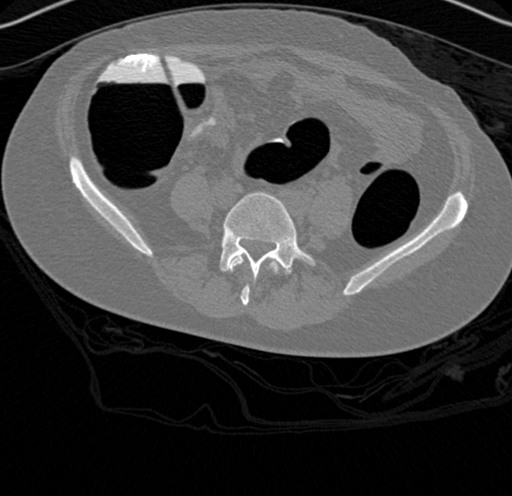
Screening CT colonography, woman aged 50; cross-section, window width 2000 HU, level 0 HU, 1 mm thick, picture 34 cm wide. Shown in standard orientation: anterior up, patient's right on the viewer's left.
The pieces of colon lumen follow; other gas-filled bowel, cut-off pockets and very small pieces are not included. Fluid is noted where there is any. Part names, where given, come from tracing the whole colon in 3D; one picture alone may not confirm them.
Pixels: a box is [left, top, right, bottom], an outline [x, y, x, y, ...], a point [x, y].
The fluid lies against the front wall of the bowel, so the patient is prone (lying on the front).
Height: about 1 cm below the top of the iliac crests. 3 separate pieces of colon lumen.
1. Ascending colon near the cecum, on the patient's right: [88, 54, 204, 187]; 6.0 cm wide; about 25% fluid, tagged bright, near 620 HU, up to 22 mm deep, fluid at [100, 54, 204, 86].
2. Sigmoid colon, near the midline: outline [309, 118, 320, 121, 326, 127, 329, 139, 328, 151, 313, 167, 282, 183, 247, 173, 245, 164, 252, 151, 269, 143, 281, 143, 290, 148, 292, 143, 287, 136, 289, 128]; 2.6 cm wide; gas-filled; some tagged residue lies along the wall.
3. Junction of the sigmoid and descending colon, on the patient's left: [352, 170, 418, 247]; 3.6 cm wide.